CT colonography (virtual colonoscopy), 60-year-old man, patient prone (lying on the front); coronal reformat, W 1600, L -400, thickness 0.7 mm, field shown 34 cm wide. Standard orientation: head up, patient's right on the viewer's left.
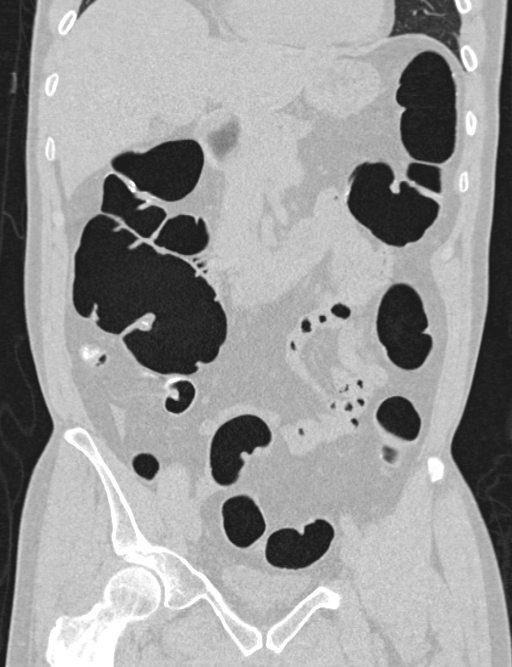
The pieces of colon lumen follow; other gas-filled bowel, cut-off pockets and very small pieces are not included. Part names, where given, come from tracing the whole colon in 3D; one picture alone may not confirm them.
Positions are pixels; a box gives two corners and an outline is an SVG path.
12 separate pieces of colon lumen.
Stretch from the ascending colon to the cecum, on the patient's right, at outline M98 215L117 224L113 232L126 230L136 238L127 245L128 249L144 243L157 254L181 259L194 270L195 278L204 279L213 290V300L225 318V334L212 360H197L196 370L190 373L155 371L137 359L124 339L136 329L149 332L156 319L154 312L146 311L116 333L98 325L100 317L95 302L87 316L76 309V253L85 227Z: 4.6 cm wide, gas only. Transverse colon, on the patient's right, at outline M109 175L116 176L124 183L134 198L143 200L135 208L137 210L149 207L162 209L165 215L149 236L140 235L126 223L122 216L102 210L104 183Z: 1.9 cm wide, gas-filled, no fluid. Transverse colon, on the patient's right, at x1=113 y1=140 x2=202 y2=201: 3.7 cm wide, no fluid. Transverse colon, on the patient's right, at x1=155 y1=215 x2=207 y2=254: 2.3 cm wide, filled with gas. Sigmoid colon, near the midline, at outline M241 416L259 418L269 431V440L264 445L253 447L251 452L241 451L238 456L242 464L235 478L228 484H221L212 473V442L222 425Z: 2.3 cm wide, gas only. Sigmoid colon, near the midline, at x1=223 y1=497 x2=264 y2=546: 2.5 cm wide, gas-filled, no fluid. Sigmoid colon, on the patient's left, at x1=266 y1=520 x2=332 y2=568: 2.5 cm wide, no fluid. Transverse colon, on the patient's left, at outline M365 163L388 166L392 174L388 189L393 194H398L401 182H405L437 204L434 219L416 240L388 243L351 212L348 200L355 179L353 173Z: 3.3 cm wide, gas only. Descending colon, on the patient's left, at x1=377 y1=284 x2=431 y2=368: 3.0 cm wide, filled with gas. Junction of the sigmoid and descending colon, on the patient's left, at x1=377 y1=396 x2=419 y2=439: 2.2 cm wide, filled with gas. Left colic (splenic) flexure running into the transverse colon, on the patient's left, at x1=397 y1=52 x2=455 y2=162: 3.5 cm wide, filled with gas. Transverse colon, on the patient's left, at x1=408 y1=163 x2=439 y2=191: 1.4 cm wide, gas-filled, no fluid.